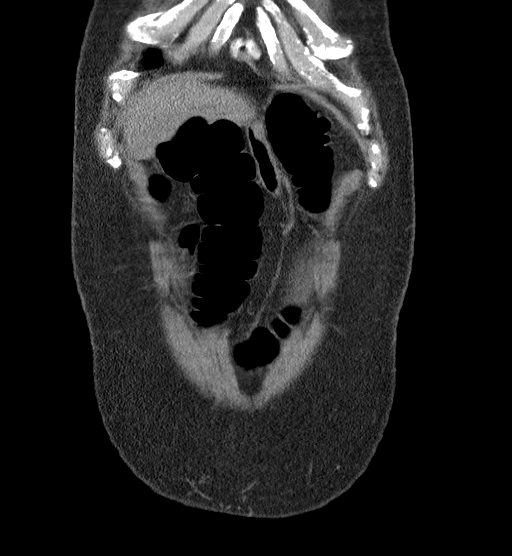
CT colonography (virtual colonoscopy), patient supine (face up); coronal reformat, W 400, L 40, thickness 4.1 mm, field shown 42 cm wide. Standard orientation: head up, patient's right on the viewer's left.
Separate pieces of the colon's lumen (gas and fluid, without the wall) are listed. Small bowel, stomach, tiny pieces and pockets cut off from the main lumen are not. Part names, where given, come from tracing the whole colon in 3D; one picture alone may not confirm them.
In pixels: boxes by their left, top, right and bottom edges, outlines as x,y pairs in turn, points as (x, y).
Colon lumen: 3 pieces.
1. Transverse colon running into the hepatic flexure, near the midline: outline (197,121,207,127,219,122,235,127,241,141,237,154,244,154,252,164,252,176,244,183,252,183,260,199,252,225,258,241,256,255,248,259,253,265,251,273,240,279,242,294,219,313,208,313,198,304,207,298,198,293,197,285,199,275,210,276,202,267,212,266,200,259,201,246,211,243,203,238,205,230,225,225,207,221,199,211,200,196,208,192,196,191,191,181,201,173,183,180,173,177,166,171,158,151,160,145,175,141,183,128); 4.1 cm wide; gas-filled, no fluid.
2. Transverse colon, near the midline: (l=254, t=331, r=274, b=357); 1.6 cm wide; gas only.
3. Transverse colon, on the patient's left: outline (278,99,297,100,317,120,322,119,328,125,321,133,326,139,321,146,329,158,326,200,321,207,313,208,302,200,304,194,300,190,309,186,298,184,295,177,307,171,289,172,275,150,267,117); 4.1 cm wide; gas-filled, no fluid.